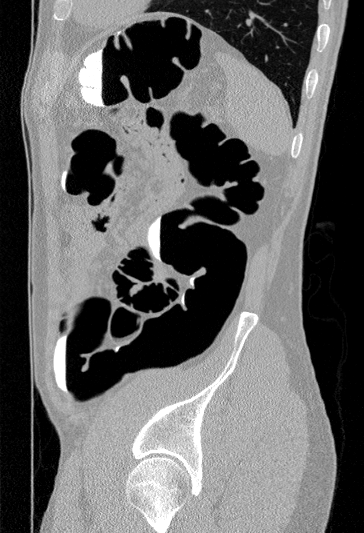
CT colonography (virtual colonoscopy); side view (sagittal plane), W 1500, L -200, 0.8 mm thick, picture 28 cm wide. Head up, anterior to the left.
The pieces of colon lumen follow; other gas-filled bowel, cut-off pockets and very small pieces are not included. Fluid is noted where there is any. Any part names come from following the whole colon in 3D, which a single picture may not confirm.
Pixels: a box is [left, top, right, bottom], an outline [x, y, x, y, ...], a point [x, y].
Position: prone (lying on the front), as the fluid layers on the front side.
The plane lies 9 cm left of the midline. The open lumen of the colon shows in 3 places.
Colon at outline [178, 113, 200, 114, 203, 129, 217, 126, 225, 137, 218, 146, 239, 139, 249, 157, 238, 164, 253, 161, 258, 167, 251, 181, 263, 192, 252, 213, 229, 205, 238, 216, 231, 224, 190, 213, 177, 225, 181, 230, 199, 222, 218, 226, 243, 243, 238, 294, 200, 353, 175, 365, 125, 372, 105, 390, 76, 398, 58, 386, 54, 355, 85, 301, 105, 299, 110, 310, 100, 343, 79, 354, 85, 359, 81, 372, 89, 369, 92, 355, 129, 345, 148, 319, 177, 304, 188, 309, 186, 291, 195, 289, 206, 267, 185, 274, 158, 260, 149, 228, 165, 214, 193, 211, 198, 199, 226, 202, 225, 190, 239, 183, 203, 185, 195, 177, 170, 133]: 4.0 cm wide, about 5% fluid, contrast-tagged, about 940 HU, up to 12 mm deep, fluid at [148, 217, 161, 260] and [54, 336, 68, 394]. Colon at outline [87, 130, 99, 130, 112, 138, 115, 143, 114, 153, 122, 158, 120, 173, 114, 170, 113, 158, 104, 166, 101, 173, 113, 180, 113, 187, 106, 197, 94, 205, 88, 201, 88, 190, 82, 189, 75, 194, 69, 193, 62, 186, 63, 174, 73, 173, 71, 160, 77, 153, 72, 142]: 2.9 cm wide, under 5% fluid, tagged bright, near 830 HU, up to 5 mm deep, fluid at [62, 174, 67, 186]. Colon at outline [174, 17, 185, 21, 187, 41, 193, 25, 200, 32, 196, 65, 187, 69, 177, 56, 170, 59, 182, 70, 174, 88, 158, 98, 153, 97, 150, 85, 149, 99, 143, 102, 134, 96, 129, 78, 123, 73, 118, 75, 127, 93, 123, 100, 94, 105, 83, 99, 78, 74, 85, 58, 106, 46, 111, 36, 116, 50, 122, 48, 120, 36, 131, 51, 133, 45, 126, 30, 137, 23, 157, 21, 164, 28, 167, 19]: 3.4 cm wide, fluid fills about 15%, tagged bright, near 840 HU, up to 23 mm deep, fluid at [78, 46, 106, 105].